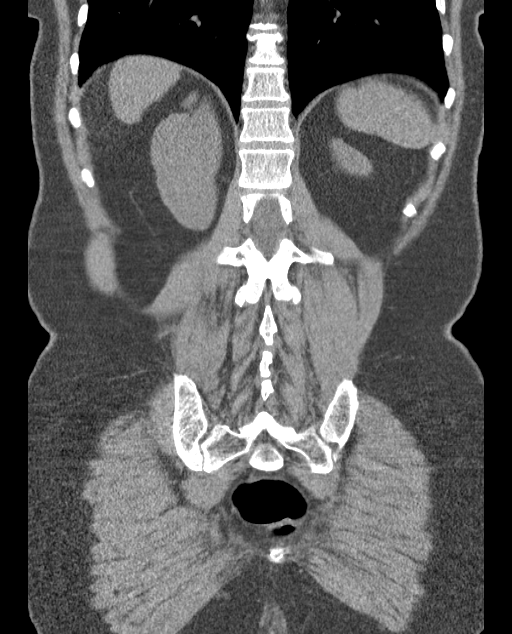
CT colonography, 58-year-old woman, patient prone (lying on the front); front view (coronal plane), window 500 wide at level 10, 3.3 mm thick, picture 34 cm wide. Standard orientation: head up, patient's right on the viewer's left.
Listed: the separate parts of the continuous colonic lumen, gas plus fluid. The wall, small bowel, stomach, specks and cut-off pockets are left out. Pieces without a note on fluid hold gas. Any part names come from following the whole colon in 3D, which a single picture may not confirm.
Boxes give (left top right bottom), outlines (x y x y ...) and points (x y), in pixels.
Colon lumen: one piece.
1. Colon, near the midline: (235 482 303 521); 2.6 cm wide.